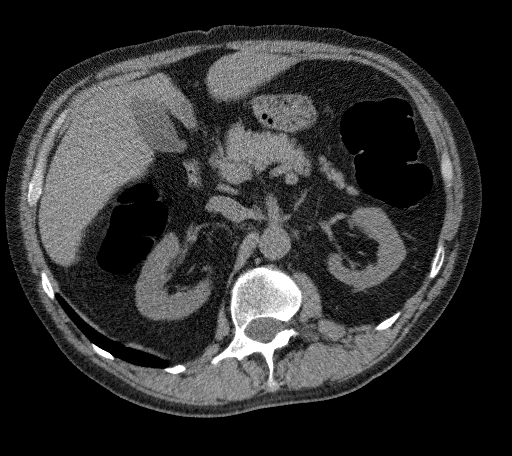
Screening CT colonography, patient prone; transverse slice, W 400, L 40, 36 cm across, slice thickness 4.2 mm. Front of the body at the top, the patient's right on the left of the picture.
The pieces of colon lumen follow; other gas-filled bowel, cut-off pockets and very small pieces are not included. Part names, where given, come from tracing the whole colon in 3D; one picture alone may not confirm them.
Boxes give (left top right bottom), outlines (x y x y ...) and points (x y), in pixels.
The slice lies about 12 cm above the iliac crests. 3 separate pieces of colon lumen.
1. Hepatic flexure, on the patient's right: outline (150 202 160 203 165 208 165 216 157 233 133 234 150 240 146 250 124 267 116 269 103 265 99 256 111 233 116 213 126 206); 2.4 cm wide; no fluid.
2. Transverse colon running into the hepatic flexure, on the patient's right: (124 187 153 200); 0.7 cm wide; gas only.
3. Splenic flexure, on the patient's left: (341 99 429 206); 3.6 cm wide; gas-filled, no fluid.